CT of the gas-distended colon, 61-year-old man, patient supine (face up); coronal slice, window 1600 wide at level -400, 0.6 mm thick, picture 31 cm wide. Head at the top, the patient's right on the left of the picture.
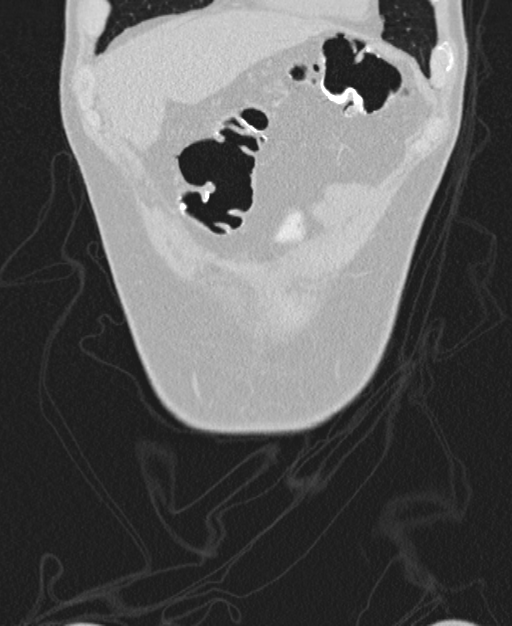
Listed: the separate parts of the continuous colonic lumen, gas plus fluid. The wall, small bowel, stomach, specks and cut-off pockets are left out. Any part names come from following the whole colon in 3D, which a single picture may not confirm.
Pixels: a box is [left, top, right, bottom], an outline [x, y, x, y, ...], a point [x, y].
The open lumen of the colon shows in 3 places.
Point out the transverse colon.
Near the midline, outline [225, 129, 252, 137, 257, 149, 237, 145, 243, 154, 253, 157, 248, 173, 251, 202, 245, 210, 227, 209, 226, 214, 240, 218, 240, 224, 232, 227, 216, 220, 212, 224, 223, 232, 215, 232, 190, 214, 183, 198, 188, 193, 198, 193, 200, 201, 206, 203, 216, 191, 216, 185, 208, 179, 203, 184, 187, 181, 178, 157, 186, 147, 197, 142, 215, 140, 222, 144, 226, 137, 221, 130], 2.5 cm wide, gas-filled; some tagged residue lies along the wall; near the midline, [242, 109, 267, 129], 0.9 cm wide, gas, with bright residue at its wall; on the patient's left, outline [338, 35, 343, 35, 348, 41, 355, 55, 354, 64, 360, 63, 368, 53, 393, 66, 399, 74, 398, 87, 389, 89, 379, 108, 367, 111, 362, 96, 361, 101, 350, 98, 341, 101, 325, 95, 323, 86, 327, 58, 323, 46, 325, 41], 2.6 cm wide, about 10% fluid, contrast-tagged, about 860 HU, fluid at [323, 83, 361, 101].